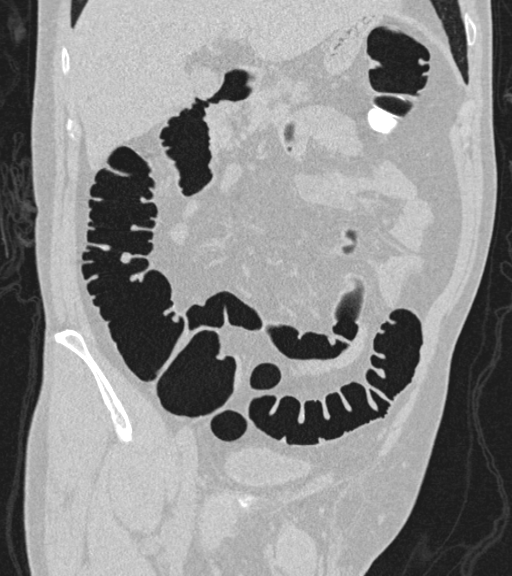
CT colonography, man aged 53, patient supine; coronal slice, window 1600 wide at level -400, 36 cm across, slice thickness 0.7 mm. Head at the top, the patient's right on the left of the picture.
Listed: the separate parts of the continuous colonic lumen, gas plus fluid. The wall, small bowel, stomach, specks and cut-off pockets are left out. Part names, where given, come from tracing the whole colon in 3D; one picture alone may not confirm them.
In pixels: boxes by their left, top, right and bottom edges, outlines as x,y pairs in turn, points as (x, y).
The open lumen of the colon shows in 6 places.
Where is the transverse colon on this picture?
On the patient's left, outline (376,94,404,95,406,98,413,97,417,99,408,100,408,108,400,115,401,116,393,127,388,132,381,132,372,129,368,119,370,110,376,106), 1.9 cm wide, fluid fills about 55%, tagged bright, near 1000 HU, fluid at (l=368, t=101, r=401, b=132).
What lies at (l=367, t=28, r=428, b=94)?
Left colic (splenic) flexure, 2.7 cm wide, filled with gas.
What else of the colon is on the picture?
Ascending colon near the cecum, on the patient's right, outline (119,147,131,149,149,169,151,197,138,199,153,203,156,213,149,217,152,227,129,226,152,233,150,251,123,251,118,259,147,261,128,277,132,283,141,283,151,270,159,272,172,302,161,313,183,322,168,357,148,380,127,365,111,321,94,304,88,284,99,275,85,278,82,270,94,262,83,259,87,247,104,252,112,247,88,240,88,231,96,229,89,224,89,201,104,199,91,194,100,170,131,174,109,163), 4.0 cm wide, no fluid.
Cecum, on the patient's right, (l=157, t=331, r=235, b=416), 4.4 cm wide, filled with gas.
Sigmoid colon, on the patient's left, outline (351,383,363,387,367,404,375,412,379,409,370,390,389,405,383,416,344,430,339,436,326,439,318,436,317,442,312,444,288,443,285,435,276,438,267,434,250,417,251,402,272,395,275,400,268,410,269,416,277,411,281,399,292,397,299,404,296,418,299,424,305,421,306,401,319,401,322,416,328,421,331,415,326,398,329,394,337,393,346,411,352,411,341,391), 1.8 cm wide, no fluid.
Sigmoid colon near the descending colon, on the patient's left, outline (398,309,407,310,417,318,421,344,410,381,391,399,371,384,366,375,370,369,382,379,386,377,383,368,373,365,371,356,383,360,386,358,384,353,374,349,374,339,377,333,382,335,385,332,381,328,382,324,387,322,393,325,397,322,390,315), 2.7 cm wide, gas only.